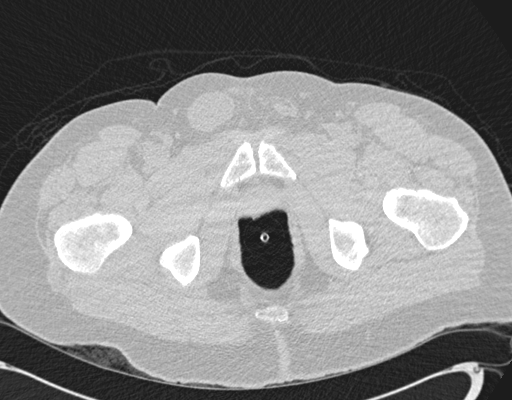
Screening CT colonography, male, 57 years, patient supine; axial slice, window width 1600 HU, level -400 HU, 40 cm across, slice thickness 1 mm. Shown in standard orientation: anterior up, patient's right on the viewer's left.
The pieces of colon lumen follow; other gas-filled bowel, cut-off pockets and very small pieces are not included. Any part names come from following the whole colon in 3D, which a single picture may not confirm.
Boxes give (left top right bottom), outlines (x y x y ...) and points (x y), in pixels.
Height: about 18 cm below the top of the iliac crests. One piece of colon lumen.
Colon, near the midline, at (239 211 293 287): 3.9 cm wide, gas only.